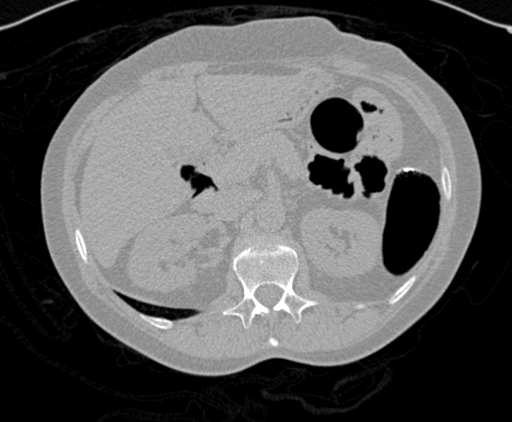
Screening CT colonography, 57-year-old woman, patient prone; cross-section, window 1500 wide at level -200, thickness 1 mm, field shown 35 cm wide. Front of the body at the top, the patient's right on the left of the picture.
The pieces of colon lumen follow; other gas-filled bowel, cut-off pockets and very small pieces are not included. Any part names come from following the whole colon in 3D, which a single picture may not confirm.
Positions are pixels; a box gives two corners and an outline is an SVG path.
Level: about 11 cm above the iliac crests. 2 separate pieces of colon lumen.
Transverse colon, on the patient's left, at x1=311 y1=98 x2=362 y2=152: 3.1 cm wide, gas-filled, no fluid. Descending colon near the splenic flexure, on the patient's left, at x1=383 y1=168 x2=439 y2=273: 3.5 cm wide, under 5% fluid, contrast-tagged, about 590 HU, up to 4 mm deep, fluid at x1=402 y1=168 x2=413 y2=173.